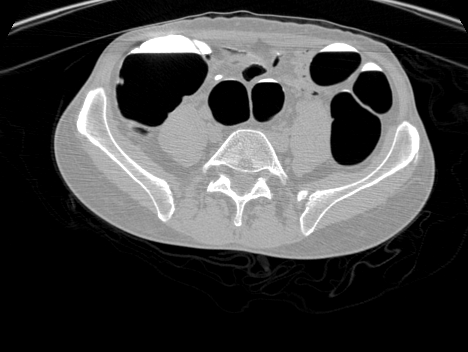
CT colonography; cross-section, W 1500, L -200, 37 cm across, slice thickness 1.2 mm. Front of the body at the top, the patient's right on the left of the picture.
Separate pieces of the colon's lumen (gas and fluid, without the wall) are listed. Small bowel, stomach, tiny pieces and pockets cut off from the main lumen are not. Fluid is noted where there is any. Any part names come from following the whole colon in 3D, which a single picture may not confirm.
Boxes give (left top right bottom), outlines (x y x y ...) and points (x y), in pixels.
The fluid lies against the anterior wall of the bowel, so the patient is prone (face down).
Level: about 3 cm below the top of the iliac crests. Colon lumen: 6 pieces.
1. Ascending colon near the cecum, on the patient's right: (117 35 210 125); 5.2 cm wide; fluid fills about 20%, contrast-tagged, about 1400 HU, up to 18 mm deep, fluid at (131 35 210 57).
2. Sigmoid colon, near the midline: (209 81 248 124); 3.0 cm wide; gas-filled; some tagged residue lies along the wall.
3. Sigmoid colon, near the midline: (252 83 283 121); 2.4 cm wide; gas-filled; some tagged residue lies along the wall.
4. Sigmoid colon, on the patient's left: (310 43 360 85); 2.9 cm wide; fluid fills about 20%, contrast-tagged, about 1190 HU, up to 8 mm deep, fluid at (319 43 356 52).
5. Junction of the sigmoid and descending colon, on the patient's left: (331 93 380 164); 3.7 cm wide.
6. Sigmoid colon, on the patient's left: (353 63 391 112); 2.6 cm wide; fluid fills about 10%, contrast-tagged, about 1250 HU, up to 8 mm deep, fluid at (362 63 381 72).